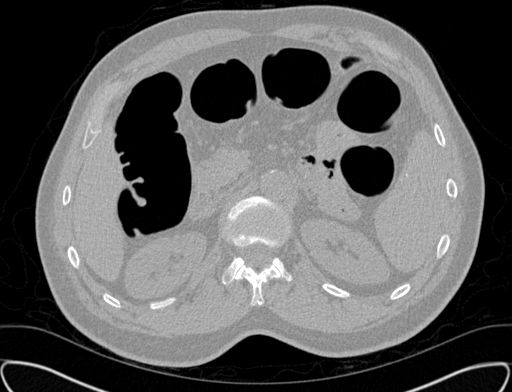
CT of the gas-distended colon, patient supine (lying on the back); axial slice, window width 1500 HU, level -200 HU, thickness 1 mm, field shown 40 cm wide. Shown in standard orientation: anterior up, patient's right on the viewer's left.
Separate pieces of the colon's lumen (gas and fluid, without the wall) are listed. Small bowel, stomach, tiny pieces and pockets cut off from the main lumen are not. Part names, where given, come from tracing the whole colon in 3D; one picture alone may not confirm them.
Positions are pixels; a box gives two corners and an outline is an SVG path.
The slice lies about 13 cm above the top of the iliac crests. 5 separate pieces of colon lumen.
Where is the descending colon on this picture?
On the patient's left, x1=341 y1=146 x2=393 y2=195, 3.5 cm wide, gas only.
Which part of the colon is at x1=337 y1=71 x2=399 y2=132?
Transverse colon, 4.0 cm wide, filled with gas.
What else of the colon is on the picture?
Transverse colon running into the hepatic flexure, on the patient's right, x1=115 y1=72 x2=190 y2=235, 4.5 cm wide, no fluid.
Transverse colon, on the patient's right, x1=191 y1=59 x2=255 y2=122, 4.3 cm wide, gas-filled, no fluid.
Transverse colon, on the patient's left, x1=262 y1=48 x2=329 y2=107, 4.3 cm wide, no fluid.